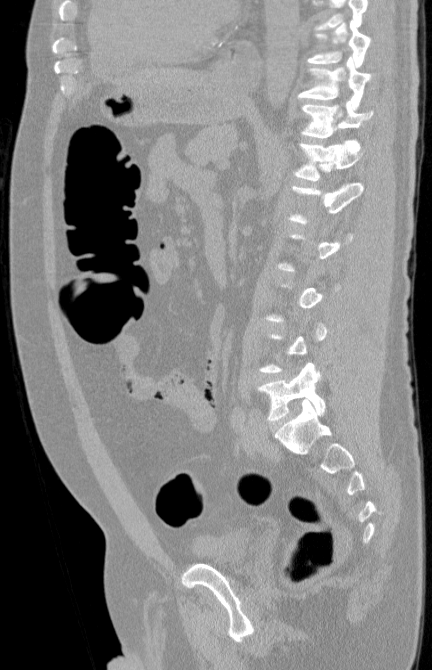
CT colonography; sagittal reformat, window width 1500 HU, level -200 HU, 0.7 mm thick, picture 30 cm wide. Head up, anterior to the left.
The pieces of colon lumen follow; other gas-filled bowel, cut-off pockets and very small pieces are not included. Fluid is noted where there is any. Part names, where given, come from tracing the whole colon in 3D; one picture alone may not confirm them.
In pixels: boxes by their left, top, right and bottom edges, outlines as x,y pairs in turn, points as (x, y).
Patient supine (lying on the back): fluid settles along the back wall.
The plane lies 2 cm left of the midline. Colon lumen: 5 pieces.
1. Transverse colon: (l=60, t=125, r=148, b=343); 4.5 cm wide.
2. Sigmoid colon: (l=156, t=474, r=201, b=525); 2.8 cm wide.
3. Rectosigmoid region: (l=239, t=475, r=269, b=504); 2.0 cm wide.
4. Rectum: (l=290, t=498, r=318, b=521); 1.4 cm wide.
5. Rectum: outline (334,524,346,528,351,537,351,543,346,549,347,552,343,560,337,563,316,564,305,577,298,580,292,579,291,572,295,564,293,562,300,549,301,539,310,532,332,533); 2.2 cm wide; about 35% fluid, not tagged, about 20 HU, up to 15 mm deep, fluid at (l=330, t=524, r=351, b=563).